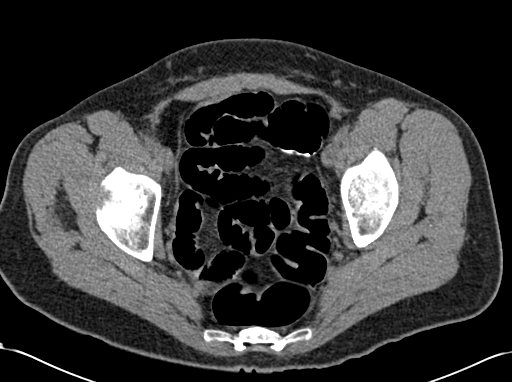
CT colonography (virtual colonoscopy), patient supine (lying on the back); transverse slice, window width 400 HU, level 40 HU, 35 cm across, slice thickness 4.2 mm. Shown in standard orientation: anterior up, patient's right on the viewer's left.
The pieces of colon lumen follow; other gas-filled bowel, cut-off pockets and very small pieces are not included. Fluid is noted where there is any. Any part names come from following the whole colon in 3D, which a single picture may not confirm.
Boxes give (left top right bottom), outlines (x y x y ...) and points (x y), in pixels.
Level: about 12 cm below the top of the iliac crests. Colon lumen: 4 pieces.
Rectosigmoid region, across the midline, at (214 284 307 325): 2.6 cm wide. Sigmoid colon, on the patient's left, at (269 102 326 155): 2.7 cm wide. Sigmoid colon, on the patient's left, at outline (302 219 314 222 323 220 328 229 323 234 327 240 325 250 309 242 303 244 305 251 321 256 325 263 321 278 312 284 309 281 285 275 276 263 277 259 284 267 294 271 300 267 301 263 298 260 280 249 279 240 284 235 293 236 296 232 311 235 312 231 302 223): 1.7 cm wide. Sigmoid colon, on the patient's left, at (296 176 326 213): 1.5 cm wide.